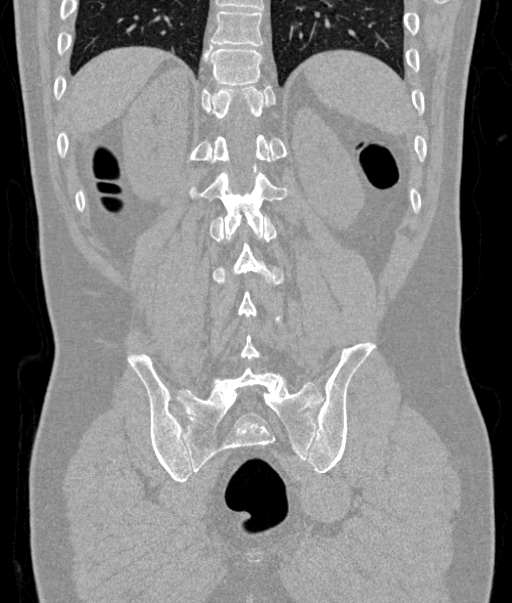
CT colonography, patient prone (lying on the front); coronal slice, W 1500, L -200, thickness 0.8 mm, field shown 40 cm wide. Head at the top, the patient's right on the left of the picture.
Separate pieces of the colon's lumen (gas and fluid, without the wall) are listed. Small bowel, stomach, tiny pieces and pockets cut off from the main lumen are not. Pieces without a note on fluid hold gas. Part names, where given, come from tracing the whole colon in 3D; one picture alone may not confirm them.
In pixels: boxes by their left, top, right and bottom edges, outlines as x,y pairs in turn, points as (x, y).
Colon lumen: 5 pieces.
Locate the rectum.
Near the midline, (l=225, t=459, r=287, b=531), 3.9 cm wide.
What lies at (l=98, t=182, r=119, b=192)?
Ascending colon near the hepatic flexure, 0.7 cm wide.
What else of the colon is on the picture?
Hepatic flexure running into the ascending colon, on the patient's right, (l=94, t=148, r=118, b=178), 1.8 cm wide.
Ascending colon, on the patient's right, (l=102, t=198, r=120, b=210), 0.9 cm wide.
Descending colon, on the patient's left, (l=360, t=144, r=398, b=188), 2.4 cm wide.